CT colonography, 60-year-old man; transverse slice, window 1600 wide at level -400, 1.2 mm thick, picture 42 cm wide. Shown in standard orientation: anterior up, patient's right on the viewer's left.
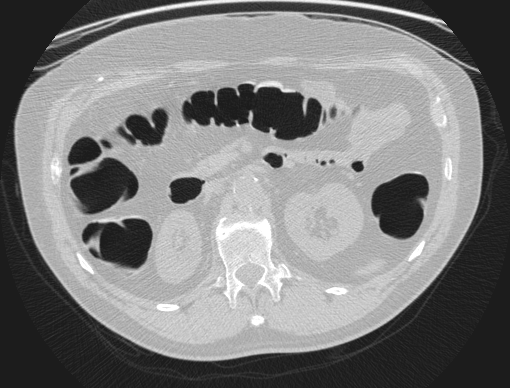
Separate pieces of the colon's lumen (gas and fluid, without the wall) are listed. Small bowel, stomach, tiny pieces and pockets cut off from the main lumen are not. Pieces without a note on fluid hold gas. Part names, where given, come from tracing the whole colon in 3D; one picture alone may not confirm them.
In pixels: boxes by their left, top, right and bottom edges, outlines as x,y pairs in turn, points as (x, y).
Position: prone (lying on the front), as the fluid layers on the anterior side.
Level: about 11 cm above the top of the iliac crests. Colon lumen: 6 pieces.
| Part | Side | Place | Width | Content |
| --- | --- | --- | --- | --- |
| transverse colon | on the patient's right | (l=69, t=138, r=100, b=163) | 1.9 cm | gas |
| transverse colon near the hepatic flexure | on the patient's right | outline (108,158,118,161,133,174,137,189,131,197,127,198,125,188,108,207,92,213,86,212,88,208,74,192,71,182,77,177,100,169,100,163) | 3.1 cm | gas |
| ascending colon near the hepatic flexure | on the patient's right | (l=83, t=219, r=151, b=267) | 3.1 cm | gas |
| transverse colon | on the patient's right | outline (156,110,162,110,166,115,166,121,162,130,163,132,160,141,156,143,148,142,146,144,143,143,141,139,134,137,133,142,120,133,121,131,119,129,121,128,126,134,133,138,134,137,126,124,127,119,134,115,144,118,154,129,156,126,152,117) | 1.6 cm | gas |
| transverse colon | across the midline | outline (265,82,276,82,281,88,300,94,304,117,308,101,317,101,320,113,316,128,306,135,285,139,276,136,277,129,272,126,268,131,256,128,251,109,247,111,247,122,234,119,230,126,223,122,217,124,213,116,208,118,207,124,202,124,184,115,185,102,191,104,197,92,212,92,216,107,220,89,231,88,239,97,240,85,251,85,255,94) | 3.4 cm | under 5% fluid, contrast-tagged, about 230 HU, up to 7 mm deep, fluid at (l=259, t=82, r=282, b=89) |
| descending colon | on the patient's left | (l=372, t=174, r=427, b=237) | 3.4 cm | gas |